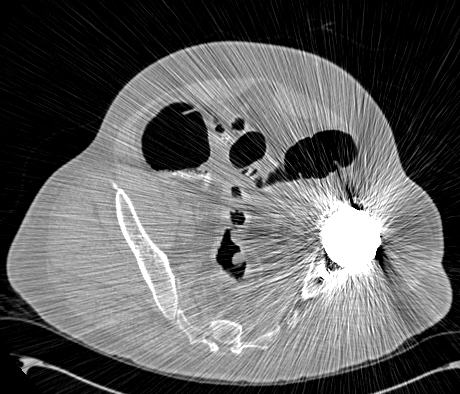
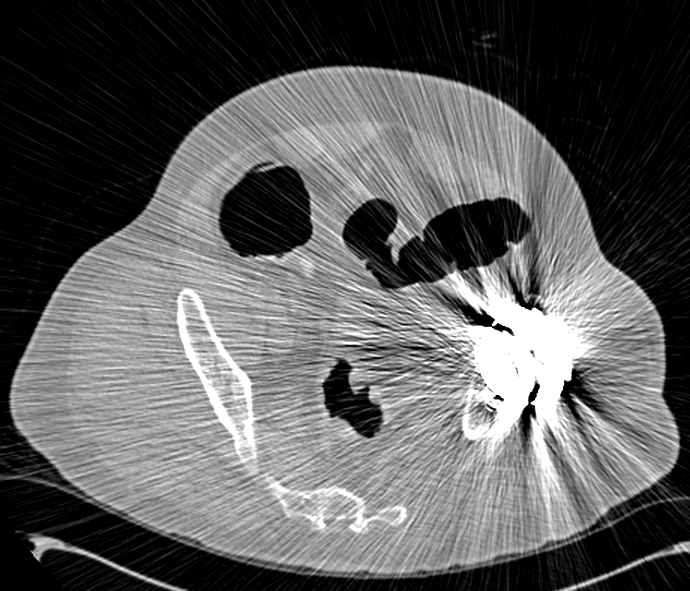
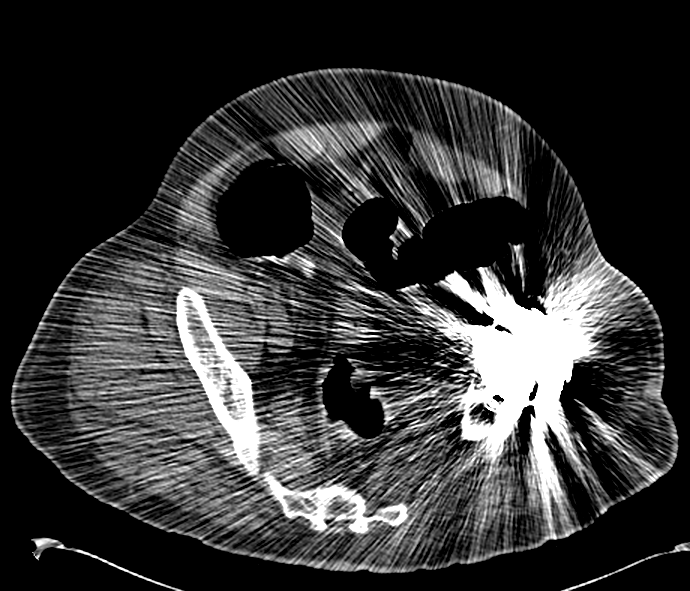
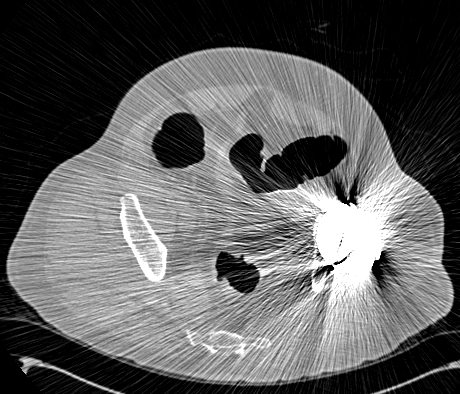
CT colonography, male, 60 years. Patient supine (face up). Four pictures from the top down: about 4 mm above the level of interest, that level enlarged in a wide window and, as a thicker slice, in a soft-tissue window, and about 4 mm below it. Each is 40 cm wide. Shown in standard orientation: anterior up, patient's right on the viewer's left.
The slice lies about 10 cm below the iliac crests.
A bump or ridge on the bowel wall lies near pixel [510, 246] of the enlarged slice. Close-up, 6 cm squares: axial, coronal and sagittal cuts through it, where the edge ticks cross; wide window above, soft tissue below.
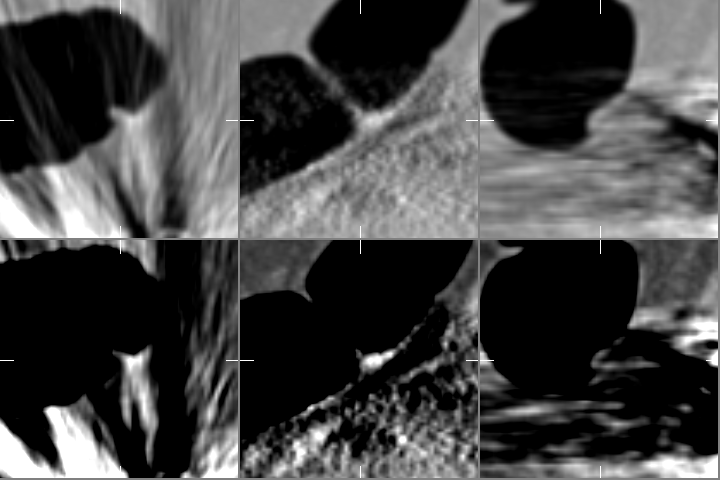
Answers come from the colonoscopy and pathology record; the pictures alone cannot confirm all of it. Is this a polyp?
No polyp was recorded on CT or at colonoscopy, so this is likely a fold or residue.